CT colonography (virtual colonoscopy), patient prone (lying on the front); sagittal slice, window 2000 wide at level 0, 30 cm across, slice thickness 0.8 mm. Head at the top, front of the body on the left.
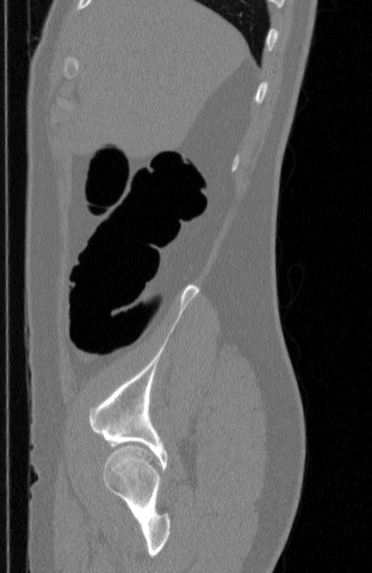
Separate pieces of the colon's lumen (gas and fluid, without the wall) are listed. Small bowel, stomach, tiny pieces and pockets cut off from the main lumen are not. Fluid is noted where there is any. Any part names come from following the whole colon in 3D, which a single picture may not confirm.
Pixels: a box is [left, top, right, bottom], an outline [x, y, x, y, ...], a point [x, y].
The plane lies 11 cm right of the midline. 2 separate pieces of colon lumen.
1. Stretch from the ascending colon to the cecum: outline [166, 152, 178, 154, 185, 165, 190, 164, 200, 175, 204, 186, 199, 191, 206, 200, 205, 207, 189, 220, 179, 218, 176, 235, 165, 245, 148, 244, 158, 254, 154, 275, 133, 300, 110, 310, 112, 317, 140, 303, 156, 302, 138, 336, 107, 352, 85, 350, 68, 334, 67, 300, 76, 286, 70, 279, 73, 269, 80, 264, 79, 256, 97, 228, 130, 193, 136, 174, 142, 169, 151, 174, 153, 159]; 5.5 cm wide; almost all gas.
2. Transverse colon: [86, 149, 127, 214]; 3.1 cm wide.